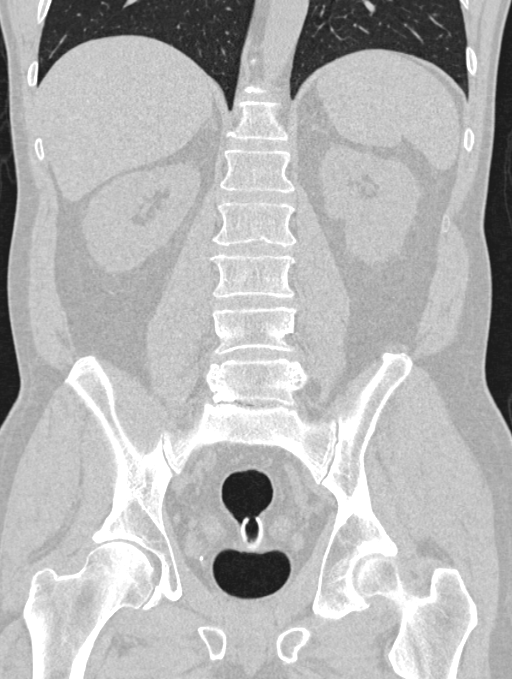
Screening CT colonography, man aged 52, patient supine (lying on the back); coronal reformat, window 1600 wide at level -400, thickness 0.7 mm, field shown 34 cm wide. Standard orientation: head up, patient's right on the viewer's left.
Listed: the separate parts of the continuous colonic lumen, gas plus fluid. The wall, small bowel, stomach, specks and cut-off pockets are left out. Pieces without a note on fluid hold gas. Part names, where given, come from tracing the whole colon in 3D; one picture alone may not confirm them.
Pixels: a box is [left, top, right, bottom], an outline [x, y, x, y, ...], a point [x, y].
Colon lumen: 2 pieces.
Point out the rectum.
Near the midline, [214, 550, 289, 597], 2.9 cm wide; near the midline, [222, 471, 272, 522], 3.0 cm wide, gas, with bright residue at its wall.